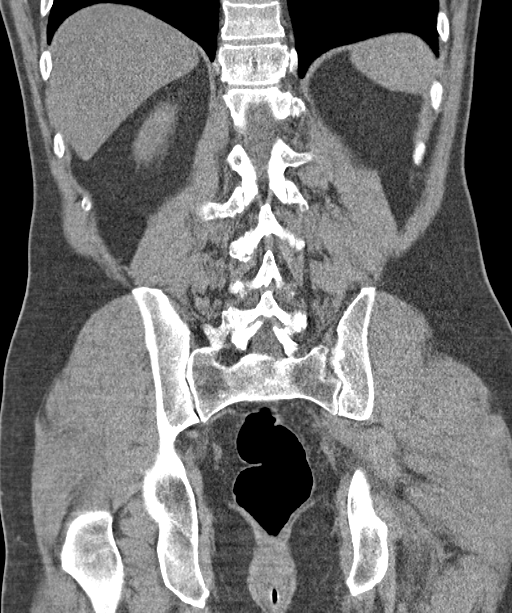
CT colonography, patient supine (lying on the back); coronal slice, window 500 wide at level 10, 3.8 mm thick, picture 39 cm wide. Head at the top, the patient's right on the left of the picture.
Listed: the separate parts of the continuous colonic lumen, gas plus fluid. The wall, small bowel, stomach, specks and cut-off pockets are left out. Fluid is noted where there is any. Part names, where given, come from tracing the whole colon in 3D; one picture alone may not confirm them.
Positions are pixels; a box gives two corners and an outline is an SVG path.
The open lumen of the colon shows in one place.
Rectum near the sigmoid colon, near the midline, at outline M263 412L274 419V428H285L293 434L311 476L308 495L275 533L238 502L234 491L240 474L264 464L246 460L238 448L247 417Z: 4.2 cm wide.